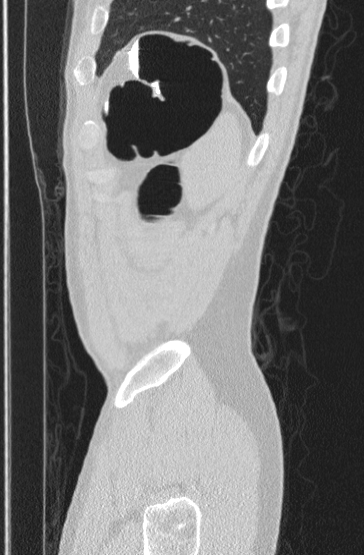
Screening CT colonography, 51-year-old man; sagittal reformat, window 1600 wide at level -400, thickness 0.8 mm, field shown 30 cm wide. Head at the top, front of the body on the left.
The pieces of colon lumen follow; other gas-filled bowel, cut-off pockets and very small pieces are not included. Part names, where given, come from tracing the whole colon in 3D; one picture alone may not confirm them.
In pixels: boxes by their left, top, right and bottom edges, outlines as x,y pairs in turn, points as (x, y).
Position: prone (lying on the front), as the fluid layers on the anterior side.
The plane lies 13 cm left of the midline. Colon lumen: 2 pieces.
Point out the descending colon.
(l=138, t=165, r=180, b=214), 3.0 cm wide, filled with gas.
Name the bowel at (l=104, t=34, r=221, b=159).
Splenic flexure running into the transverse colon, 4.9 cm wide, about 5% fluid, tagged (1410 HU), up to 10 mm deep, fluid at (l=129, t=42, r=140, b=78) and (l=153, t=83, r=161, b=92).